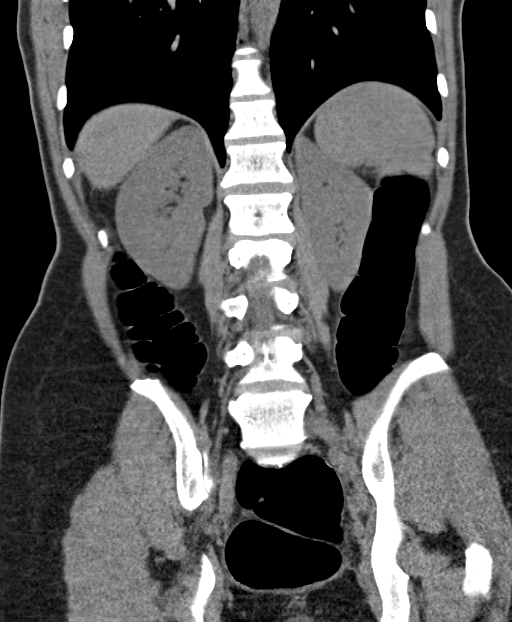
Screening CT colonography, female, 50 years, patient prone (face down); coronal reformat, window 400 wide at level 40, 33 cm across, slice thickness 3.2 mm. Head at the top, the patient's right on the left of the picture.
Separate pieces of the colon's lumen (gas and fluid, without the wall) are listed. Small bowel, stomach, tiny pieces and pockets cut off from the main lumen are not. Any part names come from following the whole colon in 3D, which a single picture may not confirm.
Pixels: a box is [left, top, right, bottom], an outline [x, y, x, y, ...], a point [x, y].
Colon lumen: 5 pieces.
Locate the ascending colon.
On the patient's right, [115, 262, 143, 286], 1.3 cm wide, gas only; on the patient's right, outline [148, 284, 152, 284, 154, 290, 163, 290, 170, 306, 155, 314, 154, 319, 175, 312, 180, 316, 178, 322, 166, 326, 163, 331, 170, 332, 181, 324, 188, 324, 196, 338, 189, 345, 201, 344, 203, 347, 204, 357, 197, 371, 177, 375, 192, 378, 191, 382, 177, 381, 173, 376, 177, 373, 168, 370, 161, 360, 144, 359, 137, 348, 139, 343, 154, 344, 156, 341, 152, 337, 135, 336, 133, 329, 137, 324, 128, 322, 123, 299, 128, 293], 2.2 cm wide, filled with gas.
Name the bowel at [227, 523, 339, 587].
Rectum, 3.9 cm wide, no fluid.
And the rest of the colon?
Upper rectum or lowest sigmoid colon, [238, 459, 341, 537], 4.4 cm wide, gas-filled, no fluid.
Descending colon near the sigmoid colon, on the patient's left, outline [395, 180, 417, 183, 426, 195, 412, 248, 403, 322, 396, 342, 389, 344, 396, 351, 395, 359, 372, 384, 354, 390, 344, 381, 338, 360, 339, 329, 343, 318, 351, 317, 343, 311, 342, 304, 355, 279, 363, 277, 360, 270, 374, 219, 375, 194, 378, 189, 393, 188, 390, 183], 3.6 cm wide, gas only.